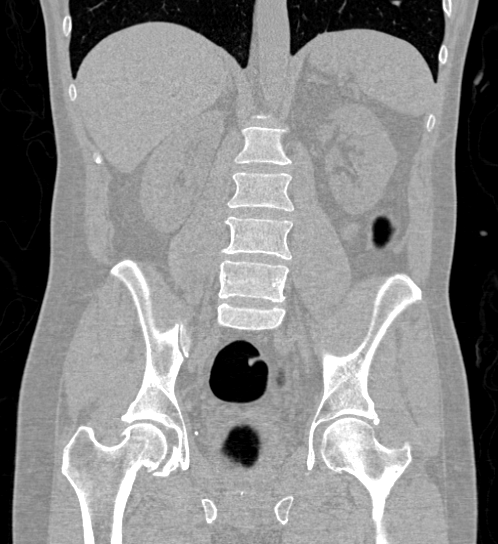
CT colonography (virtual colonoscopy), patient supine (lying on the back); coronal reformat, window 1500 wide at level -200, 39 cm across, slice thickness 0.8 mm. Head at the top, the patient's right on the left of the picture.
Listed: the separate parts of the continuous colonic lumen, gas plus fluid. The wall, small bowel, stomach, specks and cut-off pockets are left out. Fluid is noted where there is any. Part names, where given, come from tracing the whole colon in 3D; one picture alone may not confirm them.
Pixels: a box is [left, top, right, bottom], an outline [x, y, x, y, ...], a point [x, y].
Colon lumen: 3 pieces.
Loop of colon, near the midline, at [209, 341, 267, 402]: 3.4 cm wide. Rectum, near the midline, at [225, 427, 257, 464]: 2.0 cm wide. Loop of colon, on the patient's left, at [374, 218, 390, 245]: 1.2 cm wide.